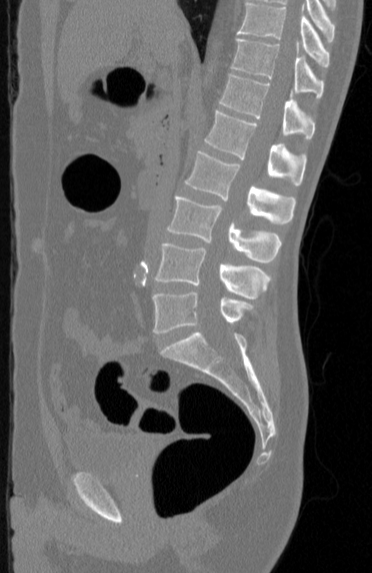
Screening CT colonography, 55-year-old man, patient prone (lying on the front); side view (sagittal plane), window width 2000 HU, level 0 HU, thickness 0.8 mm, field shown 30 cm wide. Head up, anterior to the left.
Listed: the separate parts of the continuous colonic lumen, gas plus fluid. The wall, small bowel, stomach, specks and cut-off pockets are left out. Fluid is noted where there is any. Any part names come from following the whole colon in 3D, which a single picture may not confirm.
In pixels: boxes by their left, top, right and bottom edges, outlines as x,y pairs in turn, points as (x, y).
The plane lies in the midline. The open lumen of the colon shows in 6 places.
1. Transverse colon: (l=62, t=155, r=119, b=211); 4.2 cm wide.
2. Hepatic flexure: (l=94, t=68, r=144, b=105); 2.7 cm wide.
3. Sigmoid colon: outline (111,362,116,362,121,369,121,374,116,376,116,382,120,384,119,388,126,391,136,402,136,406,126,424,108,419,96,397,95,386,99,372,107,363); 2.5 cm wide.
4. Sigmoid colon: (l=140, t=408, r=174, b=432); 1.7 cm wide.
5. Sigmoid colon: (l=151, t=371, r=168, b=390); 1.2 cm wide.
6. Rectum near the sigmoid colon: outline (192,384,216,389,243,412,254,434,252,452,241,473,220,490,190,510,161,516,155,505,153,484,158,457,179,440,207,440,212,436,206,431,187,432,181,426,180,396); 5.1 cm wide.